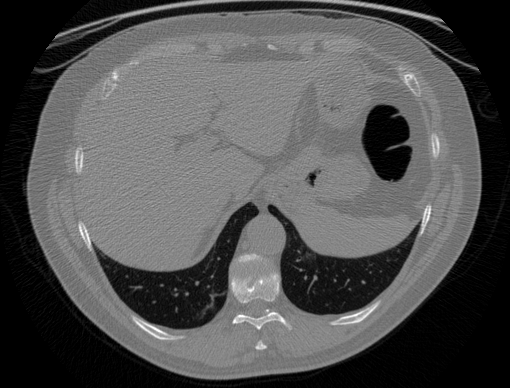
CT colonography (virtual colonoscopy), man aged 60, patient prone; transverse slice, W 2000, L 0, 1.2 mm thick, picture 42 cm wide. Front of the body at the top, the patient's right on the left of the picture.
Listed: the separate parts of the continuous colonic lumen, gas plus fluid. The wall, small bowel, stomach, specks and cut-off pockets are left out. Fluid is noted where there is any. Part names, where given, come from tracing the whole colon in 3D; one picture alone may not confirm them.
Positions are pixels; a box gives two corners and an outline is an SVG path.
The slice lies about 19 cm above the top of the iliac crests. One piece of colon lumen.
1. Splenic flexure, on the patient's left: x1=363 y1=105 x2=411 y2=180; 2.7 cm wide.